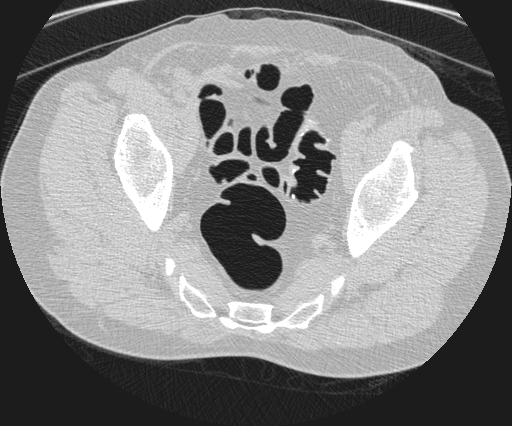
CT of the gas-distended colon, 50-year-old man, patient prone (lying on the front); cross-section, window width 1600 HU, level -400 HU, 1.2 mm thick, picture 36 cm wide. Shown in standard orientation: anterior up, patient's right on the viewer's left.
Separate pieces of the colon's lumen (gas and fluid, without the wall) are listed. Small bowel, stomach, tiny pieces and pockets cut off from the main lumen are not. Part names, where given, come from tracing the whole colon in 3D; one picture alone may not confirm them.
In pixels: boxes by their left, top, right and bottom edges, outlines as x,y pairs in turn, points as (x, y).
Level: about 10 cm below the iliac crests. 3 separate pieces of colon lumen.
| Part | Side | Place | Width | Content |
| --- | --- | --- | --- | --- |
| loop of colon | near the midline | (l=201, t=184, r=285, b=288) | 3.3 cm | no fluid |
| loop of colon | near the midline | (l=263, t=168, r=278, b=186) | 0.9 cm | gas only |
| loop of colon | on the patient's left | outline (312,131,324,140,323,142,315,141,312,145,317,150,330,153,334,158,329,162,328,173,319,168,314,171,316,175,326,178,326,182,323,192,319,192,314,187,312,191,317,197,311,197,307,201,298,198,291,191,298,186,295,173,300,169,300,166,294,161,306,158,299,150,300,143,303,137) | 1.4 cm | gas-filled; some tagged residue lies along the wall |